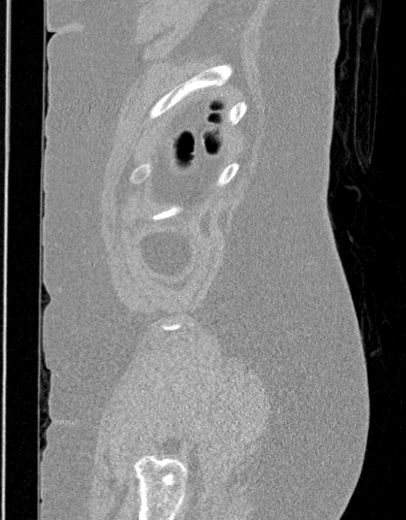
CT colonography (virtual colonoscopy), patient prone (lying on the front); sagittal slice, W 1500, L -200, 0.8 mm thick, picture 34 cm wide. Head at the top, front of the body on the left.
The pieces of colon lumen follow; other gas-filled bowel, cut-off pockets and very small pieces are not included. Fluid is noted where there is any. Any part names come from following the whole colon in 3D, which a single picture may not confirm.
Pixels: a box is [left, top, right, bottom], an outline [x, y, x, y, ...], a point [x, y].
The plane lies 13 cm left of the midline. Colon lumen: 2 pieces.
1. Loop of colon: [177, 132, 193, 162]; 1.3 cm wide.
2. Loop of colon: [205, 136, 217, 152]; 0.8 cm wide.